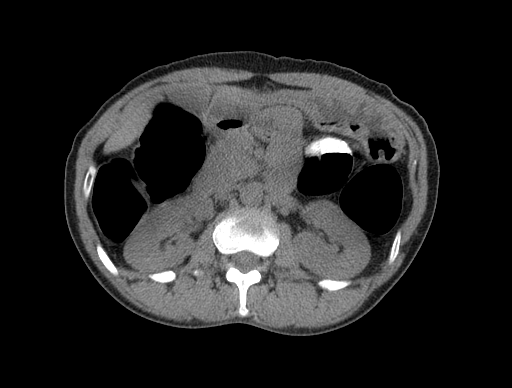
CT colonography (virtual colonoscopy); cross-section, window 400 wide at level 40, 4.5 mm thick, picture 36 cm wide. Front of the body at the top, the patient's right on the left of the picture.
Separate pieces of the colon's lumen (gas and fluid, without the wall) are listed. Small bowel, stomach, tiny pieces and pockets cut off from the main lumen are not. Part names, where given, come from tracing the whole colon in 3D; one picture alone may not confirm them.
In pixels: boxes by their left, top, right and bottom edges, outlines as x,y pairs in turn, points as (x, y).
Position: prone, as the fluid layers on the anterior side.
Height: about 11 cm above the iliac crests. Colon lumen: 4 pieces.
1. Colon, on the patient's right: (l=93, t=167, r=138, b=238); 3.1 cm wide; gas-filled, no fluid.
2. Colon, on the patient's right: (l=137, t=109, r=204, b=194); 4.2 cm wide; no fluid.
3. Colon, on the patient's left: outline (326,137,336,138,347,145,350,151,349,170,343,181,333,189,314,191,305,189,300,182,307,166,315,166,319,170,324,168,322,139); 1.9 cm wide; about 25% fluid, tagged bright, near 320 HU, up to 14 mm deep, fluid at (l=322, t=137, r=350, b=156).
4. Colon, on the patient's left: (l=341, t=165, r=400, b=232); 3.8 cm wide; filled with gas.